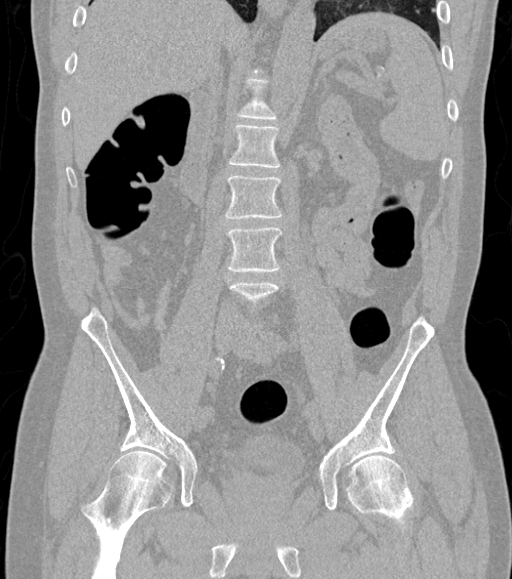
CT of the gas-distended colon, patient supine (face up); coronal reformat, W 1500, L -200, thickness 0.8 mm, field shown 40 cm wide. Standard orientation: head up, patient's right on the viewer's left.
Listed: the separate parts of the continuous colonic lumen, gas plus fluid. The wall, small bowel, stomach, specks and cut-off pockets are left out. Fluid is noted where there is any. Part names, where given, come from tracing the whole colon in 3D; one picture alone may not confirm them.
Positions are pixels; a box gives two corners and an outline is an SVG path.
4 separate pieces of colon lumen.
Right colic (hepatic) flexure running into the ascending colon, on the patient's right, at outline M170 94L183 97L189 109L182 155L173 165L157 155L163 171L156 180L148 181L139 170L135 173L140 181L131 179L129 186L149 190V201L137 205V210L147 215L129 232L109 236L108 233L120 230L117 224L96 228L89 221L86 178L90 174L85 171L105 141L120 147L113 134L122 122L130 119L141 130L145 128V119L133 112L135 108L153 97Z: 3.7 cm wide. Sigmoid colon, near the midline, at x1=241 y1=381 x2=286 y2=421: 3.0 cm wide. Junction of the sigmoid and descending colon, on the patient's left, at x1=350 y1=308 x2=389 y2=346: 2.7 cm wide. Descending colon, on the patient's left, at x1=372 y1=208 x2=413 y2=266: 3.0 cm wide.